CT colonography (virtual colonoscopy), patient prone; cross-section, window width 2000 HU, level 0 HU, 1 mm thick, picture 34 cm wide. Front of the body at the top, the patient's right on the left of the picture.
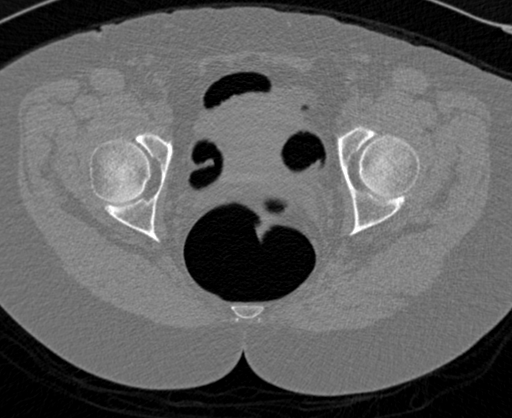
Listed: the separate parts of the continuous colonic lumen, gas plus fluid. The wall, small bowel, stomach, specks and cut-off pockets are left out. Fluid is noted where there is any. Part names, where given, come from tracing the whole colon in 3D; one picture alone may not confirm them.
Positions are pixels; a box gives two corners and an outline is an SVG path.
Level: about 13 cm below the top of the iliac crests. The open lumen of the colon shows in one place.
1. Loop of colon, across the midline: x1=184 y1=204 x2=314 y2=301; 5.0 cm wide.
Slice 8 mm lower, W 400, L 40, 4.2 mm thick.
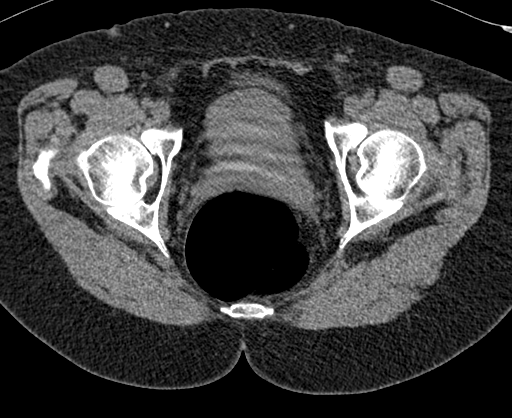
The open lumen of the colon shows in 2 places.
1. Loop of colon, near the midline: x1=187 y1=195 x2=293 y2=299; 5.4 cm wide.
2. Loop of colon: outline M295 252L299 253L303 257V267L301 271L292 281H289L287 284L283 286L274 285V281L277 275L279 274L281 269L289 262V259Z; 1.0 cm wide.
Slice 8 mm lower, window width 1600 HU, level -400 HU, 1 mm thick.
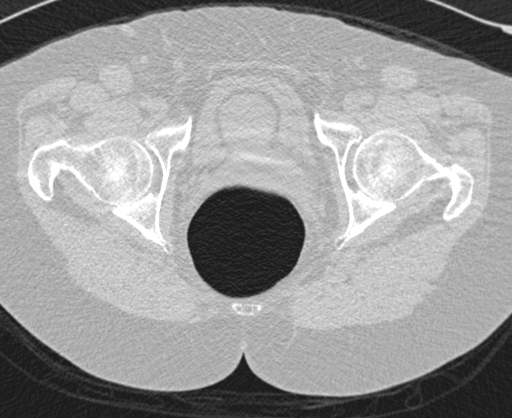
The open lumen of the colon shows in one place.
1. Loop of colon, across the midline: x1=188 y1=188 x2=304 y2=296; 6.8 cm wide.